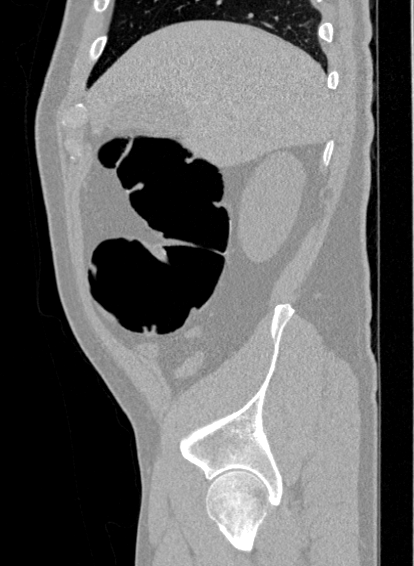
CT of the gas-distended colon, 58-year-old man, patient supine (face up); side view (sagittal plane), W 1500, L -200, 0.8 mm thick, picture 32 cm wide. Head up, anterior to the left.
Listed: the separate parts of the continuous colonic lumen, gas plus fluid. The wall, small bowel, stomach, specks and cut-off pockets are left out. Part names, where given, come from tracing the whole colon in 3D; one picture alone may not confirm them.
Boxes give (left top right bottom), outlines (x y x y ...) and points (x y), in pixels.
The plane lies 10 cm right of the midline. 2 separate pieces of colon lumen.
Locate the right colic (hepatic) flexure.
Outline (116 138 127 139 127 142 125 146 122 148 122 152 114 163 114 167 106 167 101 163 98 157 100 148 107 142), 1.6 cm wide, gas-filled, no fluid.
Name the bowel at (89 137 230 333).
Ascending colon near the cecum, 5.5 cm wide, gas-filled, no fluid.